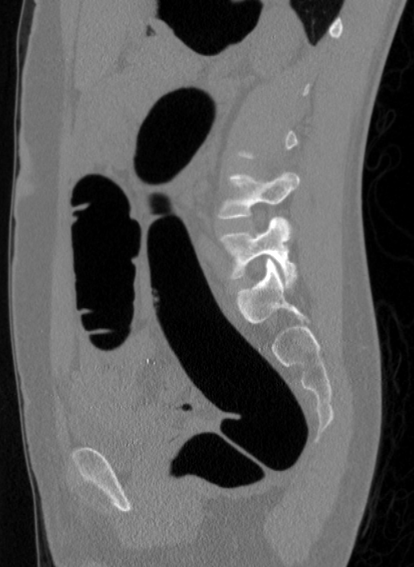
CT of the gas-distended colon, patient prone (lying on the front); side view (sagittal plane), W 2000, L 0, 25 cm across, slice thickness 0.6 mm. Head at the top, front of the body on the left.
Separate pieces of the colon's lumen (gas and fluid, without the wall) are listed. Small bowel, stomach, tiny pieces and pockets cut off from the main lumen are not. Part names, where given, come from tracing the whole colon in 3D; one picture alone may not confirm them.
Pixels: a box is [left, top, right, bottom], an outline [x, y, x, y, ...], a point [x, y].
The plane lies 3 cm left of the midline. 5 separate pieces of colon lumen.
1. Transverse colon: [72, 175, 139, 349]; 3.8 cm wide; gas only.
2. Sigmoid colon: [135, 89, 213, 182]; 3.5 cm wide; gas-filled, no fluid.
3. Stretch from the rectum to the sigmoid colon: outline [166, 216, 175, 216, 183, 225, 220, 313, 276, 372, 299, 407, 306, 427, 305, 441, 285, 469, 266, 465, 224, 433, 224, 420, 239, 420, 242, 415, 223, 410, 206, 397, 165, 334, 158, 315, 160, 296, 152, 286, 148, 237, 152, 224]; 4.0 cm wide; filled with gas.
4. Sigmoid colon: [153, 196, 167, 212]; 0.7 cm wide; filled with gas.
5. Rectum: outline [201, 434, 217, 435, 256, 464, 262, 472, 261, 477, 241, 485, 221, 486, 195, 473, 173, 473, 173, 460, 189, 440]; 2.6 cm wide; filled with gas.